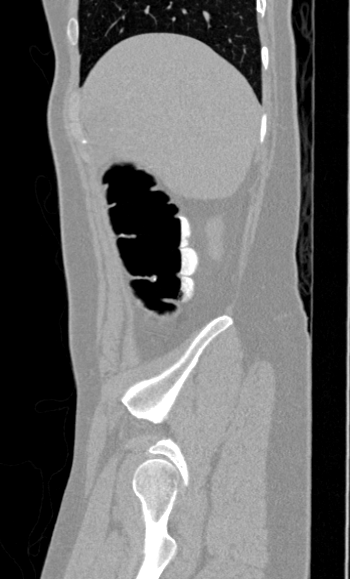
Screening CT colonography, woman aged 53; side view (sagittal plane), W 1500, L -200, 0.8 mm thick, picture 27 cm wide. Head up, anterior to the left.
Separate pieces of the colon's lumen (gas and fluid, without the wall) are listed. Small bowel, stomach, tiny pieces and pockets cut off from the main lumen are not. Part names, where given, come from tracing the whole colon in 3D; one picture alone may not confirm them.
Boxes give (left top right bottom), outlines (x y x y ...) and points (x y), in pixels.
Position: supine (lying on the back), as the fluid layers on the back side.
The plane lies 10 cm right of the midline. One piece of colon lumen.
1. Ascending colon: outline (116 165 131 165 150 175 155 183 149 190 166 195 166 203 177 208 173 217 182 216 188 222 187 246 197 257 194 271 187 276 193 284 190 291 179 291 176 298 160 299 175 306 171 311 159 313 149 308 131 285 134 280 153 283 158 277 131 274 121 257 117 240 134 239 137 235 116 234 113 229 109 209 117 203 108 203 109 183 103 182 103 177); 4.2 cm wide; about 10% fluid, tagged (540 HU), up to 16 mm deep, fluid at (178 216 197 291).